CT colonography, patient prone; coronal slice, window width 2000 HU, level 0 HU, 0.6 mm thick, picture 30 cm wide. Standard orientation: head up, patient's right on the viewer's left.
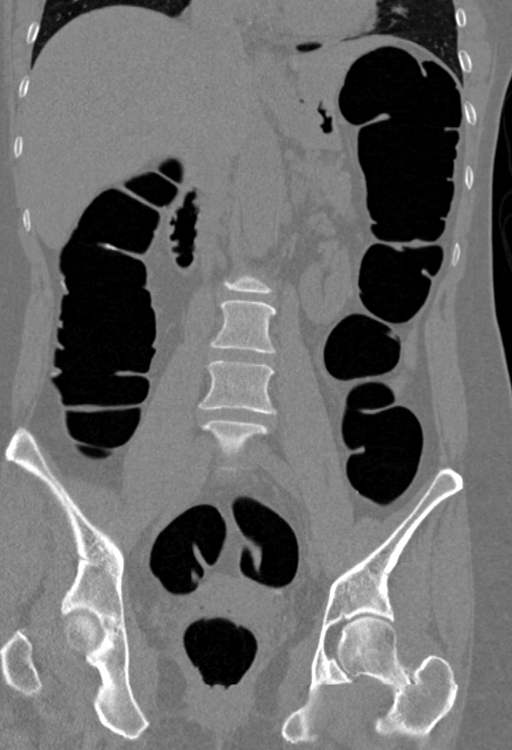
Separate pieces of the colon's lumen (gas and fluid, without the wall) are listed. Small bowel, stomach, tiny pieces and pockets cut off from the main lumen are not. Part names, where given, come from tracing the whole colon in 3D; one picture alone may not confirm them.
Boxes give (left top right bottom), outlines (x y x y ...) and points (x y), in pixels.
The open lumen of the colon shows in 12 places.
1. Ascending colon near the cecum, on the patient's right: (53 190 158 405); 5.3 cm wide; gas-filled; some tagged residue lies along the wall.
2. Cecum near the ascending colon, on the patient's right: (67 408 139 447); 2.1 cm wide; gas only.
3. Cecum, on the patient's right: (80 447 105 457); 0.5 cm wide; filled with gas.
4. Ascending colon near the hepatic flexure, on the patient's right: outline (149 173 156 173 175 187 175 194 168 203 162 205 152 203 126 186 126 183 131 180 139 178 140 176 148 175); 1.5 cm wide; gas only.
5. Sigmoid colon, on the patient's right: outline (197 505 215 508 224 523 224 537 212 563 207 562 199 546 192 542 192 554 202 574 200 577 192 567 190 581 194 588 188 592 172 592 152 570 153 546 173 520); 2.5 cm wide; gas-filled, no fluid.
6. Hepatic flexure running into the ascending colon, on the patient's right: (160 160 180 181); 0.9 cm wide; filled with gas.
7. Rectum: (184 619 255 686); 3.2 cm wide; filled with gas.
8. Sigmoid colon near the rectum, near the midline: outline (241 499 252 500 268 508 284 520 292 531 297 546 297 562 293 577 286 584 265 584 247 576 241 569 243 552 247 551 253 569 259 575 263 554 262 546 251 536 245 535 237 522 234 504); 2.1 cm wide; no fluid.
9. Descending colon, on the patient's left: (324 314 399 379); 3.5 cm wide; gas only.
10. Descending colon running into the splenic flexure, on the patient's left: (339 46 460 241); 5.1 cm wide; filled with gas.
11. Descending colon near the sigmoid colon, on the patient's left: (343 383 421 503); 3.4 cm wide; gas-filled, no fluid.
12. Descending colon, on the patient's left: (359 245 441 321); 3.6 cm wide; no fluid.